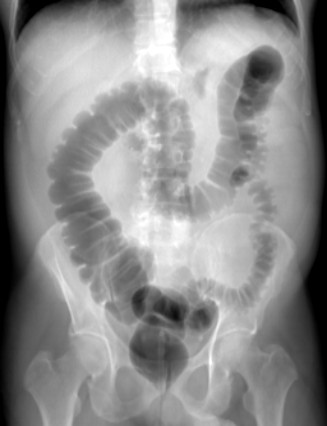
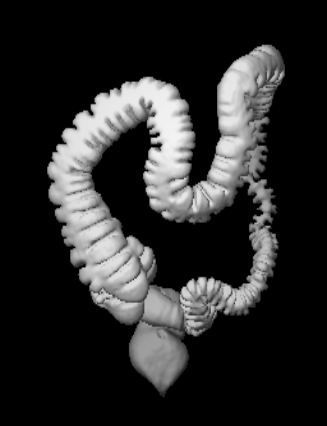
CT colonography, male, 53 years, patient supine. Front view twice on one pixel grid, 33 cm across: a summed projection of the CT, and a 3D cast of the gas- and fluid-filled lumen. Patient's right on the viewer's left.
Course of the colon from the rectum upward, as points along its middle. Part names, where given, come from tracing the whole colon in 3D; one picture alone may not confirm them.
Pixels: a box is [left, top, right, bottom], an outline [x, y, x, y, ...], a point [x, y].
Rectum: [162, 388], [142, 355], [160, 329], [173, 318].
Rectosigmoid region: [173, 318], [167, 300], [146, 303].
Sigmoid colon: [146, 303], [172, 317], [202, 322], [202, 313], [202, 287], [233, 300], [257, 286].
Junction of the sigmoid and descending colon: [257, 286], [267, 253], [258, 229], [266, 212].
Descending colon: [266, 212], [248, 179], [245, 171], [251, 137], [246, 106], [255, 93], [259, 78].
Splenic flexure: [259, 78], [265, 60], [252, 67], [247, 69].
Transverse colon: [247, 69], [230, 97], [236, 134], [226, 172], [205, 199], [171, 197], [169, 164], [174, 126], [155, 96].
Right colic (hepatic) flexure: [155, 96], [119, 110], [98, 130].
Ascending colon: [98, 130], [73, 159], [74, 196], [89, 233].
Cecum-ascending junction: [89, 233], [117, 260].
Cecum: [117, 260], [128, 282], [122, 290].
Length along the centre, lowest rectum to cecum: 142 cm. Lumen volume: 1,220 mL gas, 50 mL fluid. Widest in the cecum-ascending junction, 4.0 cm. The splenic flexure is 15 cm and the hepatic flexure 10 cm above the iliac crests.